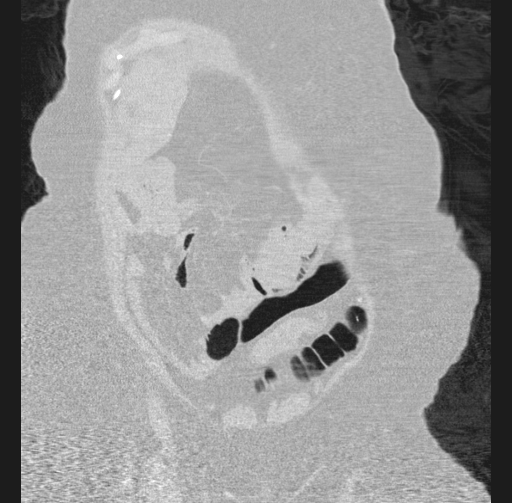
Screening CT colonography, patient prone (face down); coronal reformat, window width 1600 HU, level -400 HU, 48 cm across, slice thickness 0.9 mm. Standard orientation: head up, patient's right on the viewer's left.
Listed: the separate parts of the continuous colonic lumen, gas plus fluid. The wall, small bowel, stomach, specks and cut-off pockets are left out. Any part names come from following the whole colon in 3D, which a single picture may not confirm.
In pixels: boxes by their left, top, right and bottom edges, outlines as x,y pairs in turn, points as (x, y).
The open lumen of the colon shows in 4 places.
1. Colonic loop, on the patient's left: outline (334,263,337,263,336,266,340,268,345,279,344,284,337,290,315,303,291,309,252,338,245,341,242,339,243,322,265,299,286,297,311,278,321,266); 2.5 cm wide; gas only.
2. Colonic loop, on the patient's left: outline (306,347,308,347,314,353,323,366,322,369,316,369,315,363,313,361,308,361,308,359,304,356,304,351); 0.9 cm wide; no fluid.
3. Colonic loop, on the patient's left: outline (339,323,355,336,356,341,354,347,349,350,345,350,340,347,339,348,343,355,339,355,327,364,317,350,312,346,315,340,323,335,327,335,335,342,336,340,330,332); 1.9 cm wide; filled with gas.
4. Colonic loop, on the patient's left: (l=350, t=307, r=364, b=326); 1.3 cm wide; no fluid.